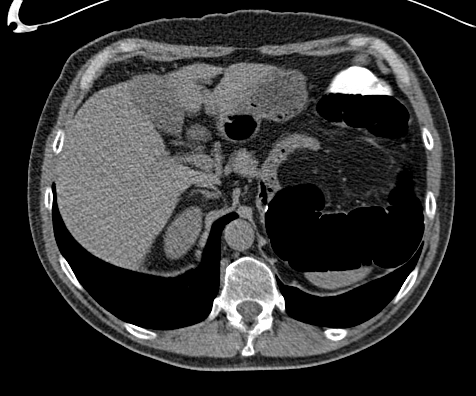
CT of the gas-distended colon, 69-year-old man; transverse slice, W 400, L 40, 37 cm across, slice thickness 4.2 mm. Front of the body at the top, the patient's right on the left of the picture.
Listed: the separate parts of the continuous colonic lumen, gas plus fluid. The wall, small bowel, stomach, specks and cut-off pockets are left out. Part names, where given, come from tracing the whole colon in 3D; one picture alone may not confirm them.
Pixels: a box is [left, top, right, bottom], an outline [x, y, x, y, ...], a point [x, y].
Position: prone, as the fluid layers on the front side.
Level: about 15 cm above the iliac crests. 2 separate pieces of colon lumen.
Colon, on the patient's left, at [266, 188, 422, 270]: 4.2 cm wide, filled with gas. Colon, on the patient's left, at outline [353, 66, 370, 70, 390, 87, 391, 98, 404, 108, 407, 120, 396, 121, 385, 129, 402, 127, 401, 131, 377, 132, 374, 129, 382, 123, 375, 119, 365, 125, 352, 125, 346, 119, 342, 106, 338, 107, 336, 118, 322, 114, 320, 104, 326, 97, 329, 100, 333, 96, 327, 93, 332, 79, 340, 71]: 3.6 cm wide, 40% of it is fluid, tagged bright, near 300 HU, up to 25 mm deep, fluid at [327, 66, 392, 97].